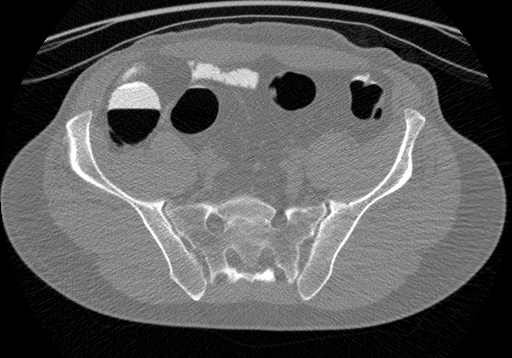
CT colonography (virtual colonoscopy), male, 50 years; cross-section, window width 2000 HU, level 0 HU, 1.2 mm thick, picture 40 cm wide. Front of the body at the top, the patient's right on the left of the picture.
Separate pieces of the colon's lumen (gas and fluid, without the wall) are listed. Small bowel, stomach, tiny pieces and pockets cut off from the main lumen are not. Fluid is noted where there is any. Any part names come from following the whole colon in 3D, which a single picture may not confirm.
Boxes give (left top right bottom), outlines (x y x y ...) and points (x y), in pixels.
Position: prone, as the fluid layers on the front side.
Level: about 8 cm below the iliac crests. The open lumen of the colon shows in 4 places.
| Part | Side | Place | Width | Content |
| --- | --- | --- | --- | --- |
| cecum near the ascending colon | on the patient's right | (108 82 159 144) | 3.9 cm | about 45% fluid, contrast-tagged, about 710 HU, up to 23 mm deep, fluid at (108 82 159 111) |
| sigmoid colon | on the patient's right | (171 85 217 133) | 3.1 cm | gas |
| sigmoid colon | on the patient's left | (270 72 314 109) | 2.7 cm | gas |
| sigmoid colon | on the patient's left | (350 76 381 118) | 2.1 cm | about 15% fluid, contrast-tagged, about 540 HU, up to 8 mm deep, fluid at (353 76 375 85) |
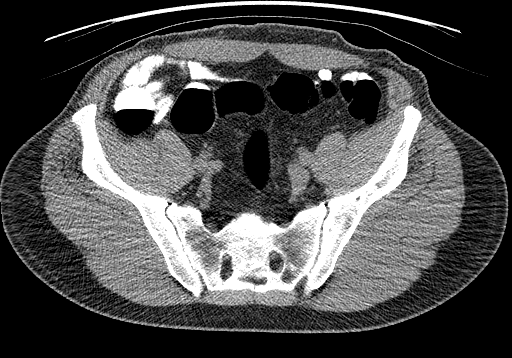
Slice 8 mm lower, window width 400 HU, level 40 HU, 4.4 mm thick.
6 separate pieces of colon lumen.
| Part | Side | Place | Width | Content |
| --- | --- | --- | --- | --- |
| cecum near the ascending colon | on the patient's right | (116 88 153 130) | 2.7 cm | about 60% fluid, contrast-tagged, about 690 HU, up to 20 mm deep, fluid at (116 88 153 112) |
| sigmoid colon | on the patient's right | (171 83 211 132) | 2.7 cm | fluid fills about 10%, tagged bright, near 600 HU, up to 7 mm deep, fluid at (186 83 207 91) |
| sigmoid colon | near the midline | (218 83 259 112) | 1.9 cm | gas |
| rectosigmoid region | near the midline | (248 145 263 173) | 1.0 cm | gas |
| sigmoid colon | on the patient's left | (272 75 309 112) | 2.4 cm | gas |
| sigmoid colon | on the patient's left | outline (352 73 363 73 369 76 378 92 374 116 368 122 366 120 372 116 373 112 370 111 361 117 354 116 349 107 356 97 351 94 347 99 342 90 343 77) | 1.9 cm | fluid fills about 20%, contrast-tagged, about 520 HU, up to 8 mm deep, fluid at (343 73 371 82) |
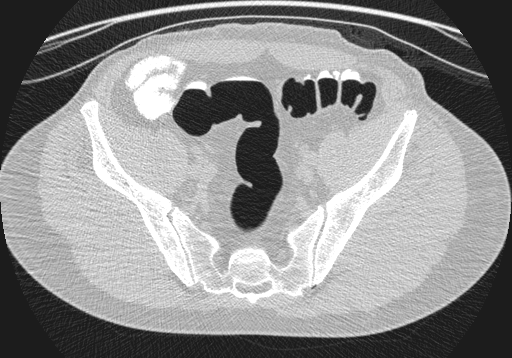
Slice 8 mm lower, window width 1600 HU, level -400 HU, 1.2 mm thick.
3 separate pieces of colon lumen.
| Part | Side | Place | Width | Content |
| --- | --- | --- | --- | --- |
| sigmoid colon near the rectum | near the midline | outline (232 77 259 80 270 95 278 128 271 156 281 184 264 218 258 225 246 228 237 224 231 207 237 187 251 188 253 184 239 173 236 151 246 129 259 128 262 121 248 121 239 112 213 122 198 135 188 133 173 116 188 85 203 83 204 93 211 98 211 87) | 3.1 cm | under 5% fluid, tagged bright, near 450 HU, up to 4 mm deep, fluid at (227 77 256 81) and (186 82 204 90) |
| sigmoid colon | on the patient's left | outline (322 71 339 73 339 80 336 81 335 100 322 106 320 85 316 79 313 81 315 110 312 113 307 111 302 116 293 116 291 114 293 107 288 104 286 109 282 102 285 83 292 78 296 83 304 86 305 77 316 77) | 2.0 cm | about 15% fluid, tagged (540 HU), up to 9 mm deep, fluid at (307 71 339 81) |
| sigmoid colon | on the patient's left | outline (346 70 356 72 363 80 365 80 366 83 372 83 374 85 374 96 371 106 367 112 357 113 355 111 363 99 363 95 360 92 353 99 354 100 350 107 347 103 345 104 342 102 343 81 341 80 341 73) | 1.6 cm | fluid fills about 20%, contrast-tagged, about 640 HU, up to 12 mm deep, fluid at (341 70 365 84) |